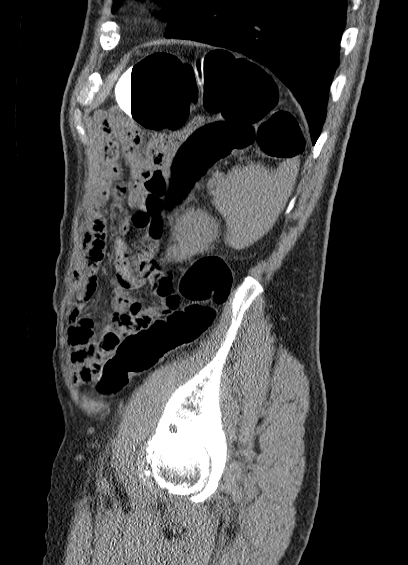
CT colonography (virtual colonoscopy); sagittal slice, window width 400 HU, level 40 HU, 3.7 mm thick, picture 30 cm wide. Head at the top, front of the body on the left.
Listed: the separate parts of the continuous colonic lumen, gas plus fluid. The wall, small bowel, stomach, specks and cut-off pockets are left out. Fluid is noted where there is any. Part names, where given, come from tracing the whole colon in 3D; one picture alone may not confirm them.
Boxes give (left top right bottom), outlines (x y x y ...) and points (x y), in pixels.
The fluid lies against the anterior wall of the bowel, so the patient is prone.
The plane lies 9 cm left of the midline. 7 separate pieces of colon lumen.
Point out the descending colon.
Outline (217 123 250 128 253 137 244 145 230 148 207 165 203 172 190 180 186 186 182 186 175 175 175 162 180 150 200 129), 2.5 cm wide; descending colon near the sigmoid colon, (180 258 230 301), 2.2 cm wide; (259 112 304 155), 2.9 cm wide.
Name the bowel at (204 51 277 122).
Left colic (splenic) flexure, 3.7 cm wide.
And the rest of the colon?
Sigmoid colon near the descending colon, outline (190 307 210 309 212 312 204 329 194 338 166 349 148 367 128 369 125 383 115 388 101 388 107 363 116 357 119 347 128 337 148 331 157 321 166 325 169 317 176 313 187 314), 2.6 cm wide.
Transverse colon near the left colic (splenic) flexure, (116 54 188 128), 4.4 cm wide, fluid fills about 15%, tagged bright, near 1090 HU, up to 13 mm deep, fluid at (116 67 133 115).
Left colic (splenic) flexure, (188 68 196 99), 0.4 cm wide.